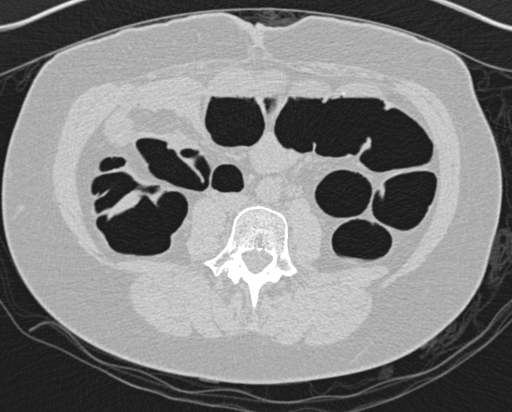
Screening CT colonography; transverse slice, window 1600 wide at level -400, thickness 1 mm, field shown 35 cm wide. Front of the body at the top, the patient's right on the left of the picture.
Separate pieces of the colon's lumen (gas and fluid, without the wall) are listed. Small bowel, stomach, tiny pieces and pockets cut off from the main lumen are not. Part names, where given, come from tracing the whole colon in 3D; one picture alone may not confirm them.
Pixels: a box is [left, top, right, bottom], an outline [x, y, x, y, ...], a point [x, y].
The fluid lies against the front wall of the bowel, so the patient is prone (lying on the front).
Height: about 4 cm above the top of the iliac crests. Colon lumen: 8 pieces.
Colon, on the patient's right, at outline [112, 173, 124, 173, 137, 185, 125, 193, 111, 206, 98, 212, 96, 210, 95, 202, 106, 195, 110, 189, 107, 188, 101, 193, 98, 191, 93, 193, 92, 184, 97, 177]: 1.5 cm wide, gas-filled, no fluid. Colon, on the patient's right, at outline [168, 192, 183, 196, 186, 213, 169, 235, 166, 249, 152, 254, 136, 254, 117, 251, 109, 244, 97, 225, 99, 217, 105, 216, 109, 221, 134, 208, 143, 196, 158, 207, 158, 200]: 3.4 cm wide, filled with gas. Colon, on the patient's right, at [100, 157, 124, 170]: 0.8 cm wide, gas-filled, no fluid. Colon, near the midline, at [203, 82, 263, 145]: 3.7 cm wide, 25% of it is fluid, untagged (30 HU), up to 18 mm deep, fluid at [203, 82, 253, 107]. Colon, on the patient's left, at [275, 81, 432, 171]: 4.4 cm wide, 15% of it is fluid, not tagged, about 30 HU, up to 17 mm deep, fluid at [289, 81, 385, 105]. Colon, on the patient's left, at [316, 170, 370, 216]: 3.1 cm wide, no fluid. Colon, on the patient's left, at [332, 220, 391, 258]: 2.6 cm wide, gas-filled, no fluid. Colon, on the patient's left, at [373, 172, 435, 229]: 3.1 cm wide, gas-filled, no fluid.
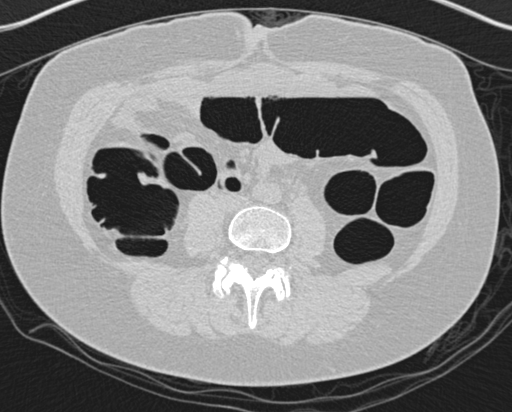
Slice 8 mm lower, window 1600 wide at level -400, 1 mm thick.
Colon lumen: 7 pieces.
Colon, on the patient's right, at [87, 148, 177, 234]: 3.4 cm wide, gas-filled, no fluid. Colon, on the patient's right, at [116, 238, 166, 256]: 1.1 cm wide, gas only. Colon, near the midline, at [201, 86, 261, 142]: 3.4 cm wide, 15% of it is fluid, not tagged, about 10 HU, up to 9 mm deep, fluid at [206, 86, 251, 98]. Colon, on the patient's left, at [262, 75, 426, 165]: 4.8 cm wide, fluid fills about 15%, not tagged, about 30 HU, up to 17 mm deep, fluid at [267, 75, 379, 99]. Colon, on the patient's left, at [325, 171, 375, 214]: 2.9 cm wide, no fluid. Colon, on the patient's left, at [334, 218, 393, 263]: 2.9 cm wide, filled with gas. Colon, on the patient's left, at [376, 172, 433, 226]: 3.3 cm wide, filled with gas.
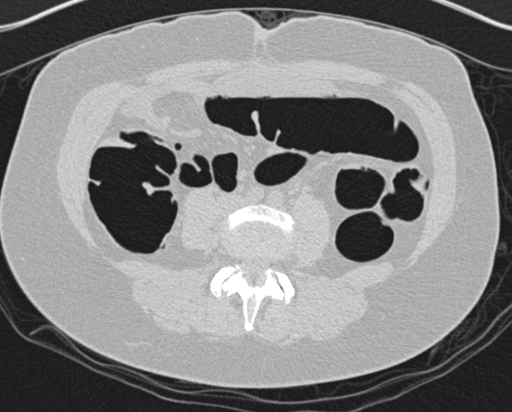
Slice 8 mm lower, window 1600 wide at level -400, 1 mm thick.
Colon lumen: 6 pieces.
Colon, on the patient's right, at [89, 132, 176, 252]: 3.9 cm wide, gas only. Colon, on the patient's left, at outline [301, 85, 351, 89, 364, 94, 390, 112, 394, 132, 400, 122, 411, 131, 417, 141, 416, 154, 408, 160, 393, 160, 350, 150, 320, 149, 311, 153, 277, 144, 279, 128, 272, 140, 266, 138, 257, 109, 250, 113, 254, 135, 213, 122, 206, 111, 205, 103, 216, 91, 264, 90, 271, 99, 288, 87]: 4.5 cm wide, 15% of it is fluid, not tagged, about 10 HU, up to 10 mm deep, fluid at [277, 85, 367, 99] and [211, 90, 269, 99]. Colon, near the midline, at [255, 153, 305, 184]: 1.9 cm wide, gas-filled, no fluid. Colon, on the patient's left, at [336, 167, 383, 208]: 2.6 cm wide, gas-filled, no fluid. Colon, on the patient's left, at [336, 212, 392, 261]: 3.2 cm wide, filled with gas. Colon, on the patient's left, at outline [406, 169, 414, 169, 418, 173, 416, 178, 409, 178, 408, 181, 422, 198, 422, 207, 419, 214, 410, 220, 398, 216, 391, 218, 385, 212, 381, 202, 388, 194, 395, 193, 396, 189, 393, 180, 398, 173]: 2.1 cm wide, no fluid.